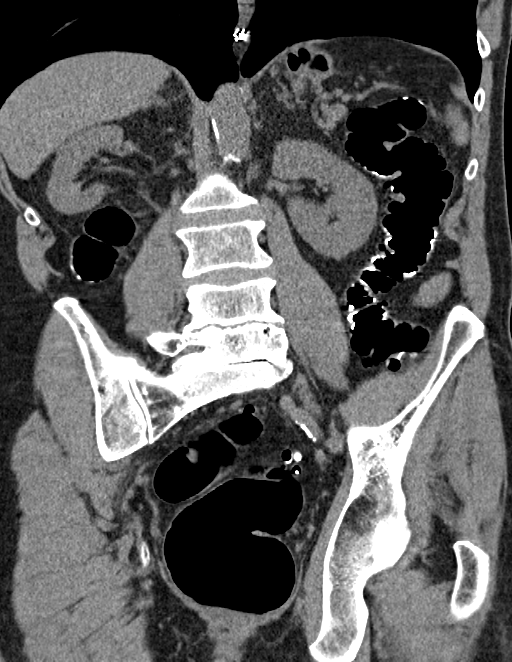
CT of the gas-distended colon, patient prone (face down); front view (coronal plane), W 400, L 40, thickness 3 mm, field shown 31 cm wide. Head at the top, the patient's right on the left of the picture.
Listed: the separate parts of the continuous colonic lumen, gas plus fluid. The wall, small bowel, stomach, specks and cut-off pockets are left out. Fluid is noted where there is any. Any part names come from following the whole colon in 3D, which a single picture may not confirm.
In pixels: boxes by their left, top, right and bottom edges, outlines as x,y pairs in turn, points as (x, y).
9 separate pieces of colon lumen.
Ascending colon, on the patient's right, at (l=75, t=238, r=115, b=278): 2.1 cm wide. Ascending colon near the hepatic flexure, on the patient's right, at (l=86, t=208, r=132, b=243): 1.9 cm wide. Sigmoid colon, on the patient's right, at outline (174,452,181,452,189,465,200,472,206,468,207,466,204,464,210,464,213,473,207,483,194,493,185,498,170,501,160,496,155,480,162,464): 2.4 cm wide. Rectum, near the midline, at (l=166, t=480, r=300, b=611): 5.2 cm wide. Sigmoid colon, near the midline, at outline (247,406,251,406,252,408,248,415,256,419,259,424,258,432,256,432,254,435,252,433,249,433,246,436,239,436,236,435,234,432,228,433,227,431,230,431,231,429,225,428,225,426,230,426,235,422,236,419,243,418): 1.1 cm wide. Descending colon, on the patient's left, at outline (397,101,416,101,423,120,409,128,385,113,403,134,380,140,385,153,408,139,420,140,433,145,434,156,444,162,438,171,451,177,430,226,428,250,415,270,398,274,401,278,375,262,396,253,385,220,393,214,390,205,407,200,392,182,404,170,369,169,346,146,356,131,349,124,355,112,384,114,383,107): 2.4 cm wide, gas, with bright residue at its wall. Descending colon near the sigmoid colon, on the patient's left, at (l=349, t=289, r=371, b=304): 0.7 cm wide. Sigmoid-descending junction, on the patient's left, at outline (376,305,383,310,378,319,380,322,389,320,393,330,405,325,411,333,421,329,423,333,426,333,424,344,398,351,395,349,383,359,375,357,377,351,375,346,370,346,367,352,358,352,352,344,354,336,352,330,357,323,353,317): 1.8 cm wide, gas-filled; some tagged residue lies along the wall. Descending colon, on the patient's left, at (l=363, t=271, r=389, b=290): 0.8 cm wide, gas, with bright residue at its wall.